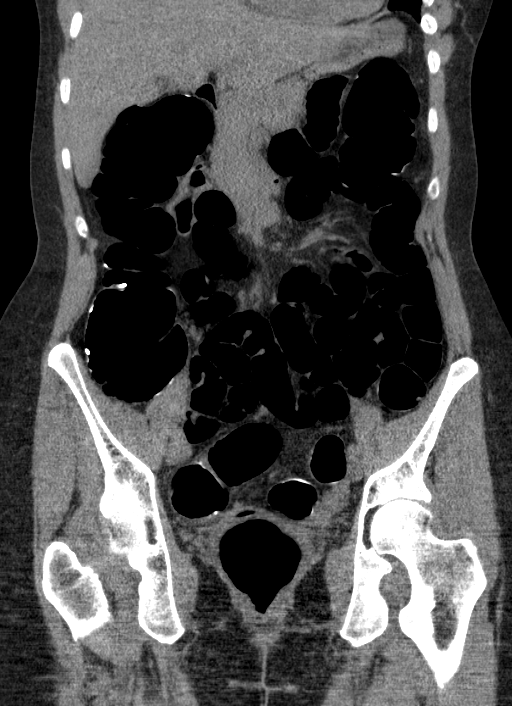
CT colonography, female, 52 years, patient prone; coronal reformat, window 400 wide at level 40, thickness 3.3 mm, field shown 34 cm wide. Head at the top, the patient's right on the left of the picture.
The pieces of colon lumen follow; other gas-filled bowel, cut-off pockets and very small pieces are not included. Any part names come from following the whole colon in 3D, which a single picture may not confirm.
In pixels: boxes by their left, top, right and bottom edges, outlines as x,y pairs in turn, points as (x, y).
The open lumen of the colon shows in 10 places.
1. Cecum near the ascending colon, on the patient's right: (l=87, t=272, r=185, b=399); 4.0 cm wide; under 5% fluid, contrast-tagged, about 1240 HU, fluid at (l=112, t=283, r=126, b=286).
2. Transverse colon running into the hepatic flexure, on the patient's right: outline (174,96,197,101,208,113,211,129,203,148,191,157,186,170,178,173,168,167,159,168,175,182,167,197,152,200,130,194,121,200,146,202,149,205,138,212,158,210,170,218,170,242,154,251,119,236,107,226,99,208,104,199,95,193,94,184,100,176,113,179,103,170,104,161,109,160,105,150,117,149,116,143,109,142,113,129,131,126,130,118,120,120,123,113,134,107,148,110); 4.2 cm wide; filled with gas.
3. Ascending colon near the cecum, on the patient's right: (l=107, t=246, r=158, b=268); 1.4 cm wide; almost all gas.
4. Sigmoid colon, on the patient's right: (l=174, t=467, r=214, b=515); 2.3 cm wide; filled with gas.
5. Sigmoid colon, near the midline: (l=210, t=426, r=278, b=483); 3.0 cm wide; no fluid.
6. Rectum, near the midline: outline (254,522,270,524,280,537,296,547,297,552,290,578,271,590,274,592,262,610,258,609,249,591,235,583,224,566,222,554,228,534); 4.2 cm wide; no fluid.
7. Sigmoid colon, near the midline: (l=271, t=483, r=312, b=516); 1.7 cm wide; gas, with bright residue at its wall.
8. Sigmoid colon, on the patient's left: (l=312, t=437, r=343, b=479); 1.9 cm wide; filled with gas.
9. Left colic (splenic) flexure running into the transverse colon, on the patient's left: (l=341, t=65, r=416, b=197); 3.5 cm wide; no fluid.
10. Junction of the sigmoid and descending colon, on the patient's left: (l=380, t=366, r=423, b=407); 2.3 cm wide; no fluid.